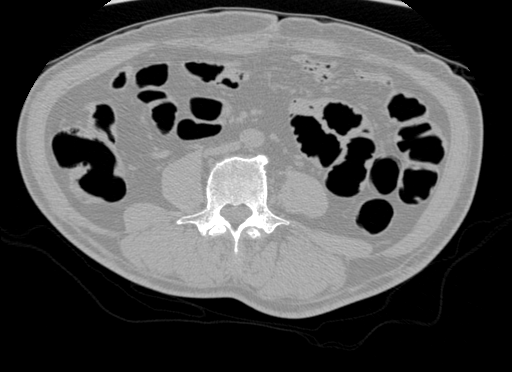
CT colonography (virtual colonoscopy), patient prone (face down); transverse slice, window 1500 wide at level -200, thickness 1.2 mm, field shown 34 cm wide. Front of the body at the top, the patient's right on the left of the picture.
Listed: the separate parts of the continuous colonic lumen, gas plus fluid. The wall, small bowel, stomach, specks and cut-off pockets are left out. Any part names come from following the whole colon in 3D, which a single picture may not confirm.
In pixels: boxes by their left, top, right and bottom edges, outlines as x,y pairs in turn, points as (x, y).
Height: about 2 cm above the iliac crests. Colon lumen: 2 pieces.
1. Cecum near the ascending colon, on the patient's right: outline (61,133,90,141,96,140,109,150,114,157,112,175,124,183,124,194,119,199,107,200,81,186,80,179,92,168,88,161,84,164,81,160,72,166,62,166,59,163,54,153,53,140); 1.9 cm wide; no fluid.
2. Descending colon, on the patient's left: (l=357, t=200, r=392, b=232); 2.0 cm wide; no fluid.